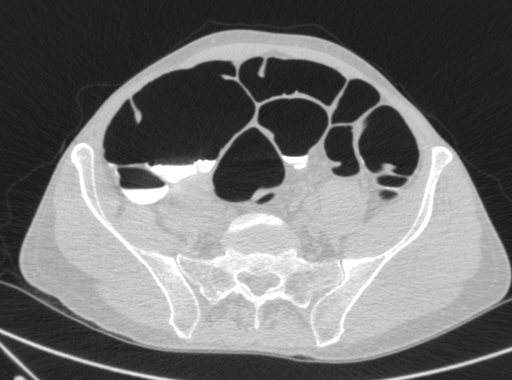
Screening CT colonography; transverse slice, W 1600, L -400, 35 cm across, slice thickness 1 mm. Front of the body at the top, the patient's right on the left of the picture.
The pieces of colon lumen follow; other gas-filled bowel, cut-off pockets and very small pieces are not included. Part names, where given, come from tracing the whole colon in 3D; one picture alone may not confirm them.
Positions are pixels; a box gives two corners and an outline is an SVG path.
Patient supine (face up): fluid settles along the back wall.
Height: about 6 cm below the iliac crests. The open lumen of the colon shows in 6 places.
1. Cecum, on the patient's right: outline M213 61L233 66L234 75H219L236 82L254 110L219 149L214 163L205 172L194 178H169L150 167L148 161L117 163L106 158V132L126 101L139 124L143 115L134 101L135 94L163 75Z; 6.2 cm wide; 10% of it is fluid, tagged (1160 HU), up to 16 mm deep, fluid at x1=150 y1=157 x2=214 y2=179.
2. Upper cecum or lowest ascending colon, on the patient's right: outline M121 168L138 169L145 172L144 173L150 177L143 174L140 175L150 183H157L160 184L161 187H164V194L153 202L140 203L131 201L126 197L122 190V177L119 171Z; 1.8 cm wide; 55% of it is fluid, tagged bright, near 1070 HU, up to 14 mm deep, fluid at x1=122 y1=184 x2=164 y2=203.
3. Sigmoid colon, near the midline: x1=213 y1=128 x2=283 y2=200; 3.5 cm wide; gas-filled, no fluid.
4. Sigmoid colon, near the midline: outline M280 99L312 102L325 112L327 118L322 133L306 150V160L302 167L283 159L275 134L258 120L263 105Z; 3.4 cm wide; fluid fills about 10%, tagged bright, near 750 HU, up to 11 mm deep, fluid at x1=283 y1=152 x2=306 y2=167.
5. Sigmoid-descending junction, on the patient's left: x1=359 y1=106 x2=417 y2=174; 3.2 cm wide; no fluid.
6. Sigmoid-descending junction, on the patient's left: x1=379 y1=176 x2=405 y2=185; 0.7 cm wide; gas only.